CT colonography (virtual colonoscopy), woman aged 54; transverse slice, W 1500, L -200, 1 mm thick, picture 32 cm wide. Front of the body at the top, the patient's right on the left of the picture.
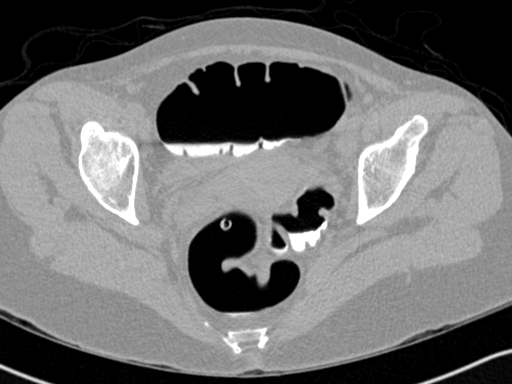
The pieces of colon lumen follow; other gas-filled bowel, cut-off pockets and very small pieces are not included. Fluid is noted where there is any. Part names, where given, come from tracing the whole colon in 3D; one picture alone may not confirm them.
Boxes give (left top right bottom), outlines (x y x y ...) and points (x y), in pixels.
The fluid lies against the back wall of the bowel, so the patient is supine (lying on the back).
The slice lies about 11 cm below the top of the iliac crests. Colon lumen: 4 pieces.
1. Colon, across the midline: (157 62 344 156); 4.2 cm wide; about 10% fluid, tagged bright, near 590 HU, up to 13 mm deep, fluid at (164 136 298 156).
2. Colon, near the midline: outline (230 214 249 219 255 237 247 251 220 262 223 273 238 269 249 279 253 277 261 289 268 284 274 263 292 262 297 267 299 274 293 289 272 305 254 310 219 310 207 303 194 286 189 271 190 245 199 232 220 218 219 227 227 231 232 226 231 219 227 219); 2.4 cm wide.
3. Colon, on the patient's left: outline (318 189 332 198 330 207 320 206 317 210 317 214 323 219 322 222 325 222 325 227 319 233 314 244 306 243 302 250 295 250 290 239 290 231 273 217 290 215 297 218 299 214 298 200 306 192); 1.8 cm wide; about 30% fluid, tagged bright, near 1220 HU, up to 18 mm deep, fluid at (289 222 325 250).
4. Colon, near the midline: (273 231 286 253); 0.8 cm wide; fluid fills about 35%, contrast-tagged, about 400 HU, up to 5 mm deep, fluid at (274 246 286 253).